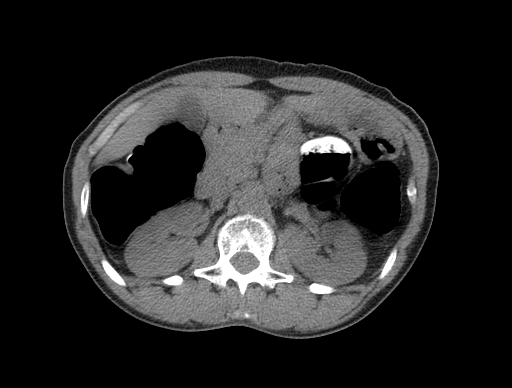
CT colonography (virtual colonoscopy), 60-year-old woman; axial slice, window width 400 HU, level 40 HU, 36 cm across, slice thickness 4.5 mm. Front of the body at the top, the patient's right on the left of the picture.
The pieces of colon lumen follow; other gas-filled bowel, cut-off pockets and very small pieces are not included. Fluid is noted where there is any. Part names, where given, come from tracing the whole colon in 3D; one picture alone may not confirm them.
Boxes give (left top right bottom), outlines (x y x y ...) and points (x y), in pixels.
Patient prone (face down): fluid settles along the anterior wall.
The slice lies about 12 cm above the top of the iliac crests. 5 separate pieces of colon lumen.
1. Loop of colon, on the patient's right: outline (171 127 184 129 201 145 203 157 191 187 166 205 152 205 148 215 120 243 108 240 93 211 94 174 113 168 144 196 130 159 138 147 148 145 150 137); 4.1 cm wide.
2. Loop of colon, on the patient's left: (305 136 349 164); 1.8 cm wide; 70% of it is fluid, tagged bright, near 270 HU, up to 15 mm deep, fluid at (305 136 349 157).
3. Loop of colon, on the patient's left: (305 172 323 181); 0.5 cm wide.
4. Loop of colon, on the patient's left: (305 184 326 201); 1.1 cm wide.
5. Loop of colon, on the patient's left: (344 173 397 231); 3.3 cm wide.